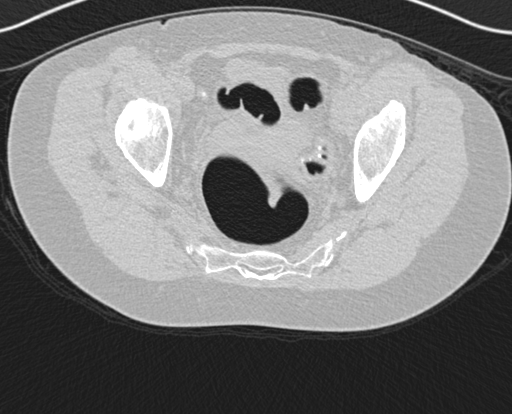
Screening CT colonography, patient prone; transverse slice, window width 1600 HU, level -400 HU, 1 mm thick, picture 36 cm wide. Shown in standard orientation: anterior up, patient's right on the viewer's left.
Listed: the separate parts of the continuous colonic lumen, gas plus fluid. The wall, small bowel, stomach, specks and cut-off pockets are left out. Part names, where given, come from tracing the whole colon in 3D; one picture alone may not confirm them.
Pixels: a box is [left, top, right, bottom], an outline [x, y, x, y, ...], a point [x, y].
The slice lies about 10 cm below the iliac crests. The open lumen of the colon shows in 3 places.
Rectum near the sigmoid colon, across the midline, at outline [217, 158, 237, 160, 248, 166, 264, 185, 266, 202, 272, 209, 289, 191, 301, 195, 307, 214, 299, 228, 277, 241, 261, 244, 224, 233, 210, 213, 202, 183, 209, 163]: 4.2 cm wide, gas-filled, no fluid. Sigmoid colon, on the patient's left, at [291, 78, 320, 110]: 1.7 cm wide, no fluid. Sigmoid colon, on the patient's left, at [307, 163, 322, 173]: 0.7 cm wide, gas-filled, no fluid.